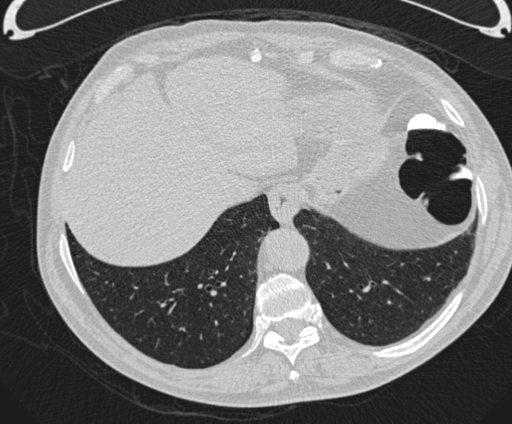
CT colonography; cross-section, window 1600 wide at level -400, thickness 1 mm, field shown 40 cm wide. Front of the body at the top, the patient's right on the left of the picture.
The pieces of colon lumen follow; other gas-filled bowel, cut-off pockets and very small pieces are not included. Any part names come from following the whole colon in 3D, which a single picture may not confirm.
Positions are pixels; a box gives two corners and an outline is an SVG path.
Position: prone (face down), as the fluid layers on the anterior side.
Height: about 20 cm above the iliac crests. One piece of colon lumen.
1. Left colic (splenic) flexure running into the transverse colon, on the patient's left: outline M420 114L443 125L445 132L465 150L461 155L465 163H457V169L447 176L455 181L463 169L471 174L470 206L466 216L457 223L442 222L429 212V198L424 197L423 190L413 198L401 186V166L408 159L420 162L424 159L421 152L409 154L406 149L409 122Z; 3.2 cm wide; 10% of it is fluid, tagged bright, near 920 HU, up to 15 mm deep, fluid at x1=408 y1=114 x2=446 y2=132 and x1=456 y1=169 x2=471 y2=180.